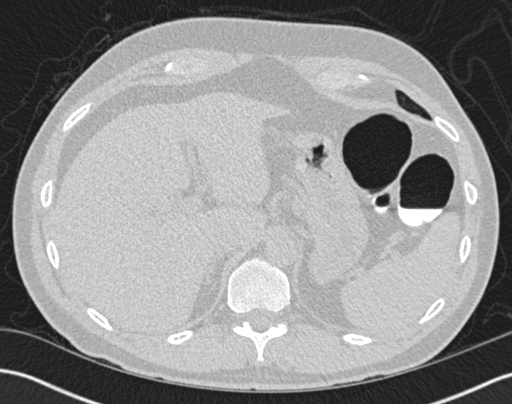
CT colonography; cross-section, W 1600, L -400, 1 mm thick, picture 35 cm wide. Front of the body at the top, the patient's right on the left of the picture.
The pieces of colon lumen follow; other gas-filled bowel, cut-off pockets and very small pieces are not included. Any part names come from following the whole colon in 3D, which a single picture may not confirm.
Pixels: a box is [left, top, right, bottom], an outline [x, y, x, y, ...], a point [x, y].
Position: supine (face up), as the fluid layers on the posterior side.
The slice lies about 17 cm above the iliac crests. 3 separate pieces of colon lumen.
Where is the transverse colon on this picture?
On the patient's left, [343, 114, 411, 189], 4.2 cm wide, filled with gas.
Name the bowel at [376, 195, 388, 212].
Left colic (splenic) flexure, 0.7 cm wide, fluid fills about 35%, contrast-tagged, about 660 HU, up to 6 mm deep, fluid at [376, 205, 385, 212].
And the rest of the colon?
Descending colon running into the left colic (splenic) flexure, on the patient's left, [399, 155, 453, 225], 3.4 cm wide, about 20% fluid, tagged (1180 HU), up to 14 mm deep, fluid at [399, 206, 441, 225].